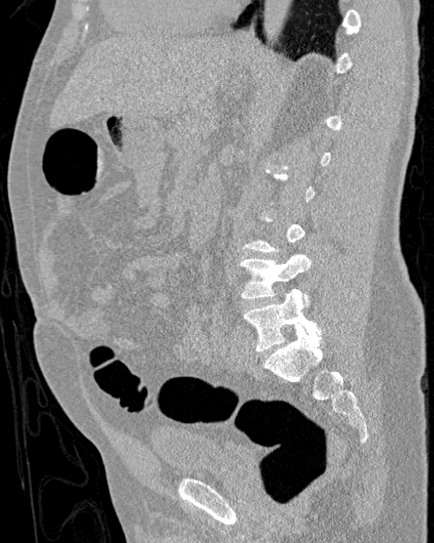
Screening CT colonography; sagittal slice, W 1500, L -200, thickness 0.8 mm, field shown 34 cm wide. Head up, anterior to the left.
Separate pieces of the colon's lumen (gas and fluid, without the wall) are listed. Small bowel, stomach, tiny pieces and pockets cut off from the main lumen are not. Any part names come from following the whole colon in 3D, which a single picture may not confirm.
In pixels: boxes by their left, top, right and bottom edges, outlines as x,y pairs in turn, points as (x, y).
Patient supine (lying on the back): fluid settles along the back wall.
The plane lies 2 cm left of the midline. The open lumen of the colon shows in 5 places.
Transverse colon at (l=43, t=129, r=103, b=194): 4.4 cm wide, 5% of it is fluid, near 180 HU, up to 6 mm deep, fluid at (l=96, t=149, r=103, b=171). Sigmoid colon at (l=90, t=346, r=113, b=366): 1.3 cm wide, gas-filled, no fluid. Sigmoid colon at outline (115,361,122,363,132,375,139,379,136,386,138,392,144,387,146,389,141,409,129,411,128,406,121,406,120,398,114,397,104,390,95,379,94,373,96,371): 2.4 cm wide, gas-filled, no fluid. Rectosigmoid region at (l=158, t=377, r=237, b=422): 3.5 cm wide, filled with gas. Rectum at outline (250,401,287,403,322,429,324,436,338,437,346,445,345,456,337,463,325,463,323,471,288,500,274,499,265,488,260,466,281,444,256,443,236,425,240,409): 3.9 cm wide, 10% of it is fluid, untagged (50 HU), up to 17 mm deep, fluid at (l=325, t=434, r=346, b=463).